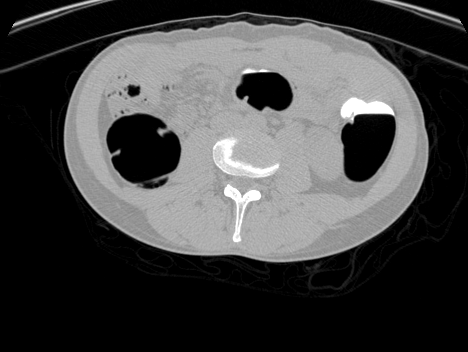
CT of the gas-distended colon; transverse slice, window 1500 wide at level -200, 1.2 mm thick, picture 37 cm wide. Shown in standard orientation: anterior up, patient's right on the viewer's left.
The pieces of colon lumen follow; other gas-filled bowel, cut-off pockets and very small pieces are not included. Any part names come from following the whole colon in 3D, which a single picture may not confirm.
Positions are pixels; a box gives two corners and an outline is an SVG path.
Patient prone: fluid settles along the anterior wall.
Height: about 3 cm above the iliac crests. Colon lumen: 3 pieces.
1. Ascending colon, on the patient's right: x1=107 y1=114 x2=180 y2=181; 3.7 cm wide; gas-filled, no fluid.
2. Sigmoid colon, near the midline: x1=237 y1=69 x2=291 y2=109; 2.6 cm wide; 5% of it is fluid, tagged bright, near 520 HU, up to 5 mm deep, fluid at x1=244 y1=69 x2=262 y2=74.
3. Descending colon, on the patient's left: x1=342 y1=98 x2=394 y2=180; 3.6 cm wide; 15% of it is fluid, tagged (1170 HU), up to 15 mm deep, fluid at x1=354 y1=98 x2=393 y2=116.